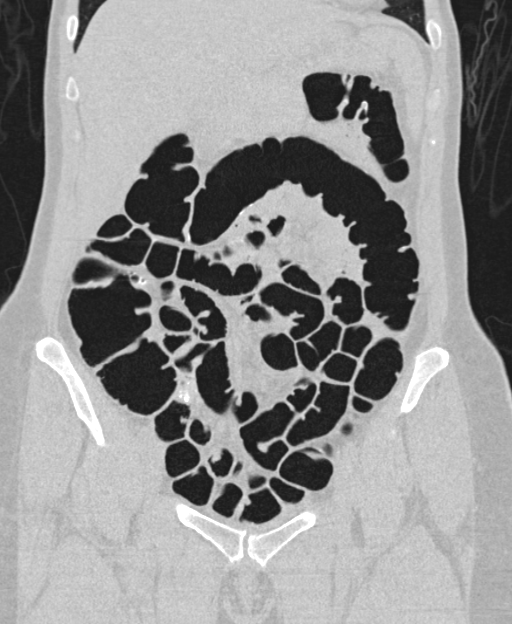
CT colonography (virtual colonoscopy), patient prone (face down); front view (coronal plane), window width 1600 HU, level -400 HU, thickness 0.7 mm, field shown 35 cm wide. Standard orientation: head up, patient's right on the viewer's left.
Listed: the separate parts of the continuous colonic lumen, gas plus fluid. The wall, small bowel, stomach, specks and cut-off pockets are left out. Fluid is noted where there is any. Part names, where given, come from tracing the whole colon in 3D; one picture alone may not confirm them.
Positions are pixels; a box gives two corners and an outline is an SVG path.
Colon lumen: 10 pieces.
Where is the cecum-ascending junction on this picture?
Cecum near the ascending colon, on the patient's right, outline M118 275H126L134 289L149 296L148 305L136 306L133 312L137 316L148 314L150 323L126 346L91 365L82 354L83 341L73 326L68 302L73 289L106 288Z, 4.1 cm wide; on the patient's right, outline M85 260L96 261L106 268H109L110 271L104 275L98 276L97 278H90L85 281L78 282L74 279L76 268L79 266L80 262Z, 1.3 cm wide.
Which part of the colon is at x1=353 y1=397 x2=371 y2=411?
Sigmoid colon, 0.8 cm wide.
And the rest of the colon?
Cecum, on the patient's right, outline M142 340L157 345L168 358L159 368H172L175 376L170 395L159 408L149 413L134 411L127 403H121L105 388L102 382L105 377L97 374L105 364L137 350Z, 3.5 cm wide.
Transverse colon near the hepatic flexure, on the patient's right, outline M177 135L186 137L182 145L191 149L192 156L189 162H176L170 168L180 171L192 167L198 177L194 189L182 199L189 203L187 219L180 231L183 240L152 232L149 221L138 223L125 207L132 186L139 179L149 177L142 171L143 164L159 145Z, 3.2 cm wide.
Transverse colon, across the midline, outline M298 137L356 167L375 181L385 201L401 208L410 240L396 251L411 248L417 260L411 279L417 288L406 295L413 303L402 328L390 327L387 314L378 316L379 310L366 305L365 289L372 282L364 279L368 260L360 249L368 245L349 238L357 221L345 225L344 214L325 209L321 191L308 195L300 182L284 179L243 206L216 238L192 241L195 198L223 158L254 144L261 148L267 138L281 145Z, 3.6 cm wide.
Sigmoid colon, on the patient's left, x1=280 y1=452 x2=331 y2=490, 2.0 cm wide.
Splenic flexure, on the patient's left, x1=303 y1=73 x2=346 y2=120, 2.5 cm wide.
Splenic flexure running into the transverse colon, on the patient's left, outline M356 76L368 77L371 89L377 87L379 92L387 91L389 94L396 127L402 140V154L396 159L404 160L407 165V173L402 179H390L384 170L386 164L380 163L371 150L372 138L363 130V125L370 118L359 117L362 111L365 115L368 113L369 103L362 100L351 118L343 115L350 102L349 94Z, 2.1 cm wide.
Sigmoid colon near the descending colon, on the patient's left, x1=355 y1=340 x2=401 y2=398, 2.3 cm wide.